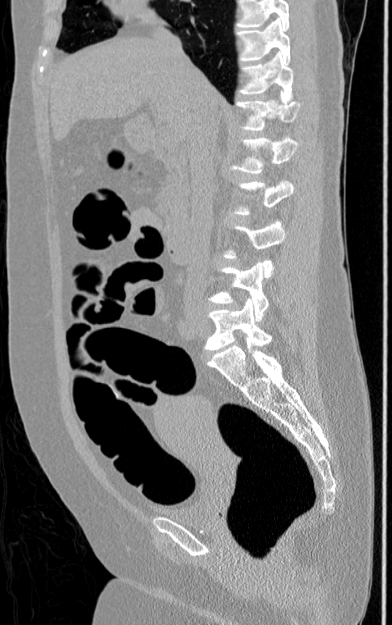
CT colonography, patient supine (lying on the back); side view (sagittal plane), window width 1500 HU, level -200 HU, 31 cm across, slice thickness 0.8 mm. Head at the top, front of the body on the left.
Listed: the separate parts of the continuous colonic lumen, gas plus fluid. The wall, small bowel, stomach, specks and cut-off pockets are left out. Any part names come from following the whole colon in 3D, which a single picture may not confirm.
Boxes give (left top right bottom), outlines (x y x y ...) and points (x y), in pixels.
The plane lies 2 cm right of the midline. Colon lumen: 6 pieces.
1. Transverse colon: (73 190 129 249); 3.0 cm wide; gas-filled, no fluid.
2. Sigmoid colon: outline (78 377 105 384 116 400 127 403 161 449 181 462 194 480 187 497 173 504 161 504 144 495 142 482 136 486 127 481 114 464 119 455 111 458 104 454 77 413 73 389); 3.7 cm wide; no fluid.
3. Cecum: outline (80 265 84 265 87 270 94 266 100 273 99 281 94 286 95 291 97 292 96 294 95 292 84 290 83 288 78 287 76 279 80 274 74 273 74 270 77 266); 1.5 cm wide; gas only.
4. Sigmoid colon: outline (105 328 129 329 167 346 182 348 194 369 193 385 181 393 164 392 156 386 156 379 148 383 138 381 128 373 115 372 105 359 92 358 85 346 87 338); 3.4 cm wide; no fluid.
5. Right colic (hepatic) flexure running into the ascending colon: (108 151 123 168); 1.1 cm wide; gas-filled, no fluid.
6. Rectum near the sigmoid colon: outline (224 405 245 407 275 429 296 448 312 479 313 504 294 517 263 556 251 555 240 545 228 524 237 470 243 459 221 433 218 418); 5.8 cm wide; gas only.